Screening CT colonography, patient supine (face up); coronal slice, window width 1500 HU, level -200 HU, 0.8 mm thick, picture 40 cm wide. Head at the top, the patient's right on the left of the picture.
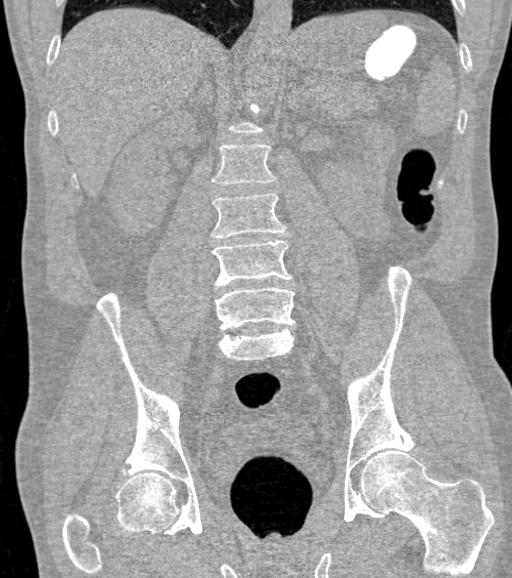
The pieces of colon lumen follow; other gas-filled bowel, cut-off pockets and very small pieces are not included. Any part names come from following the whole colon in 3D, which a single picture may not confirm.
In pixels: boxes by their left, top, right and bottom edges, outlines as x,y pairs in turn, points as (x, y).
Colon lumen: 4 pieces.
Rectum, near the midline, at (l=231, t=457, r=311, b=537): 5.6 cm wide, gas only. Sigmoid colon near the rectum, near the midline, at (l=236, t=373, r=279, b=407): 2.4 cm wide, no fluid. Splenic flexure, on the patient's left, at (l=365, t=26, r=415, b=80): 2.9 cm wide, fluid-filled, almost no gas, tagged bright, near 870 HU. Descending colon, on the patient's left, at (l=397, t=151, r=434, b=224): 2.5 cm wide, gas only.